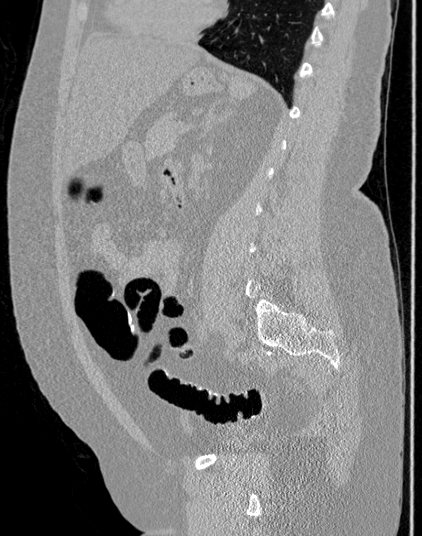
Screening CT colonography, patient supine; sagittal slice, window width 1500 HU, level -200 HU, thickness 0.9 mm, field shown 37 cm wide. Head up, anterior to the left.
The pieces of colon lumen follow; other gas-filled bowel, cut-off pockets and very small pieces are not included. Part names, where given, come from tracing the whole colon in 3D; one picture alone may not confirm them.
Positions are pixels; a box gives two corners and an outline is an SVG path.
The plane lies 4 cm left of the midline. 3 separate pieces of colon lumen.
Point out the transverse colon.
Outline M87 271L101 274L111 288L106 300L118 301L126 312L129 331L136 337L132 354L126 359L114 358L98 344L76 312L78 279L81 273Z, 3.5 cm wide, gas, with bright residue at its wall; x1=89 y1=189 x2=100 y2=201, 0.8 cm wide, gas-filled, no fluid.
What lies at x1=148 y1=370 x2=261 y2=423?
Sigmoid colon, 1.9 cm wide, gas, with bright residue at its wall.